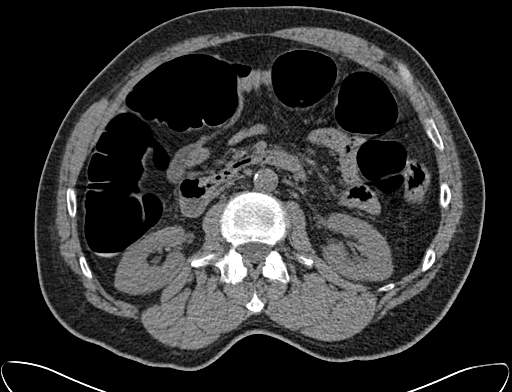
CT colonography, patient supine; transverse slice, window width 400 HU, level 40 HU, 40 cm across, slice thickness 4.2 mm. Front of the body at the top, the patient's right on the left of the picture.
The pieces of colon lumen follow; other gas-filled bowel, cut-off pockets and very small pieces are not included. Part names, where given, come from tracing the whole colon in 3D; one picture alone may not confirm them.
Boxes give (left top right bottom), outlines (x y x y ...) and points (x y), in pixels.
Level: about 9 cm above the iliac crests. 7 separate pieces of colon lumen.
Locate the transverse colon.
On the patient's right, (127 55 235 129), 5.0 cm wide, gas-filled, no fluid; on the patient's left, (273 51 335 104), 3.6 cm wide, no fluid; on the patient's left, (337 73 396 132), 4.0 cm wide, gas-filled, no fluid.
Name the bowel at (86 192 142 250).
Ascending colon, 4.1 cm wide, no fluid.
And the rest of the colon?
Ascending colon near the cecum, on the patient's right, (89 116 149 188), 3.0 cm wide, filled with gas.
Ascending colon near the right colic (hepatic) flexure, on the patient's right, (144 197 160 224), 1.1 cm wide, gas-filled, no fluid.
Descending colon, on the patient's left, (358 141 404 178), 2.5 cm wide, gas only.
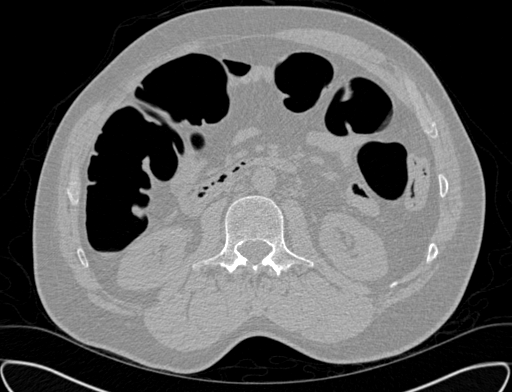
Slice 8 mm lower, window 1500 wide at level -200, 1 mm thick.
6 separate pieces of colon lumen.
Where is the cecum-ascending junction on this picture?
Ascending colon near the cecum, on the patient's right, outline (125 107 135 109 149 123 166 124 180 138 182 151 171 142 177 164 166 180 153 173 147 154 140 161 149 187 141 186 138 191 148 200 144 206 133 203 130 211 141 220 145 217 146 226 121 249 98 250 89 241 86 225 87 188 97 183 89 179 88 168 91 157 99 154 95 144 105 123), 3.9 cm wide, filled with gas; on the patient's right, (192 135 202 147), 0.8 cm wide, no fluid.
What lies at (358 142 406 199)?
Descending colon, 3.4 cm wide, no fluid.
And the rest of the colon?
Transverse colon, on the patient's right, (135 54 228 124), 5.0 cm wide, filled with gas.
Transverse colon, on the patient's left, (275 53 332 111), 3.5 cm wide, gas only.
Transverse colon, on the patient's left, (325 78 391 135), 3.1 cm wide, gas-filled, no fluid.
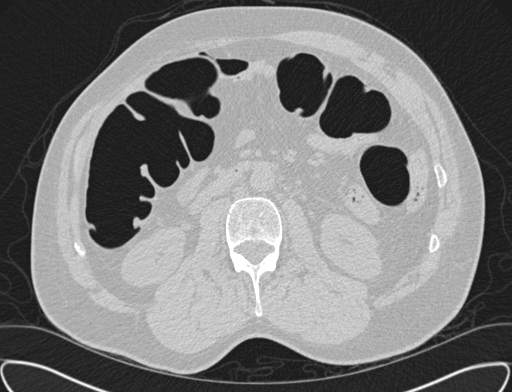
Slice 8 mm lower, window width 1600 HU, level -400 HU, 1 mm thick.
5 separate pieces of colon lumen.
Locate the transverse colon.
On the patient's right, outline (194 58 208 61 215 70 215 79 205 92 216 98 219 103 218 111 211 117 202 113 196 115 189 102 183 98 166 96 146 86 147 79 163 66), 3.1 cm wide, gas only; on the patient's left, (277 53 331 116), 3.4 cm wide, gas-filled, no fluid; on the patient's left, (320 76 390 137), 3.5 cm wide, filled with gas.
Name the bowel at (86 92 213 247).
Ascending colon near the cecum, 4.2 cm wide, no fluid.
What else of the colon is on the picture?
Descending colon, on the patient's left, (360 146 408 204), 3.3 cm wide, filled with gas.